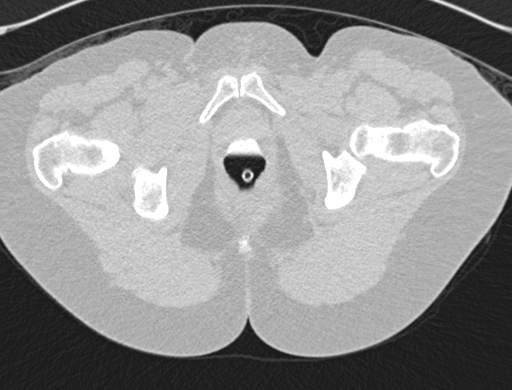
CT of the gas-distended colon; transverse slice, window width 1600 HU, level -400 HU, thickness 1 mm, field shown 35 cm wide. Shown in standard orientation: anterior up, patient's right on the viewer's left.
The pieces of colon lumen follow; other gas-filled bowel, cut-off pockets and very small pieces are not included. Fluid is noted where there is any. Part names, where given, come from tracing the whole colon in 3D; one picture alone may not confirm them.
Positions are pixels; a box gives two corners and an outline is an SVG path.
Position: prone (lying on the front), as the fluid layers on the anterior side.
Height: about 15 cm below the iliac crests. Colon lumen: one piece.
1. Rectum, near the midline: outline M243 141H253L262 152V155L256 157L264 160L263 169L259 172L253 183L247 187H241L239 185L227 171L224 163L225 158L228 156L226 154L227 148L236 142Z; 2.6 cm wide; fluid fills about 40%, tagged bright, near 470 HU, up to 12 mm deep, fluid at x1=226 y1=141 x2=262 y2=157.